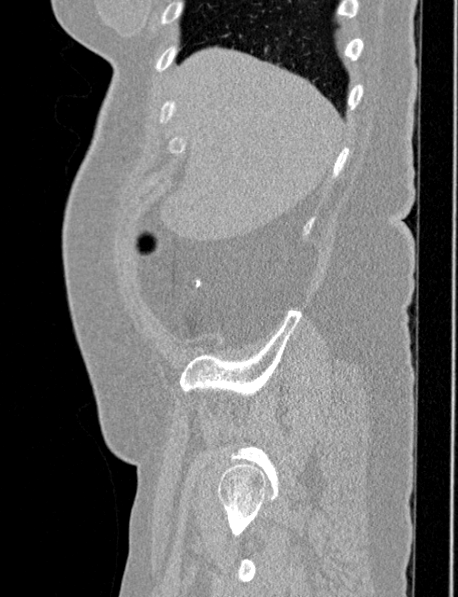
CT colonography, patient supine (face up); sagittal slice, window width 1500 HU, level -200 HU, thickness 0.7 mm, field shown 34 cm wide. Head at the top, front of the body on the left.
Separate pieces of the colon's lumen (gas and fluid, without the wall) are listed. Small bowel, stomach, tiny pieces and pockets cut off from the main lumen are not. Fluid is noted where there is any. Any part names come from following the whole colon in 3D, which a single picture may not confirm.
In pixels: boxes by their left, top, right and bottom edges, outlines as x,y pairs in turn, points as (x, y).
The plane lies 11 cm right of the midline. One piece of colon lumen.
Colon at (l=139, t=236, r=153, b=251): 1.1 cm wide.